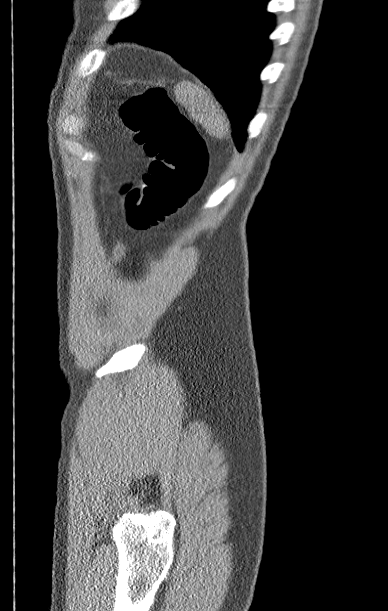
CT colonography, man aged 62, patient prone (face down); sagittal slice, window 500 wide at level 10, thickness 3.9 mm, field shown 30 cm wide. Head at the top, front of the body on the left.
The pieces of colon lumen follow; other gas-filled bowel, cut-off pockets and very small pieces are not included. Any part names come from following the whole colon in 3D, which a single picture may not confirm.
Positions are pixels; a box gives two corners and an outline is an SVG path.
The plane lies 13 cm left of the midline. Colon lumen: one piece.
| Part | Place | Width | Content |
| --- | --- | --- | --- |
| colonic loop | outline M153 89L163 90L177 113L192 126L203 142L207 158L199 185L181 205L174 206L172 212L161 213L162 219L154 217L155 223L143 216L145 227H137L129 220L128 194L133 190L137 194L132 207L142 204L145 188L150 187L144 177L154 176L150 172L154 162L172 171L177 169L165 157L157 158L160 150L149 155L145 148L149 141L135 138L142 129L131 128L120 113L126 102Z | 3.2 cm | gas only |